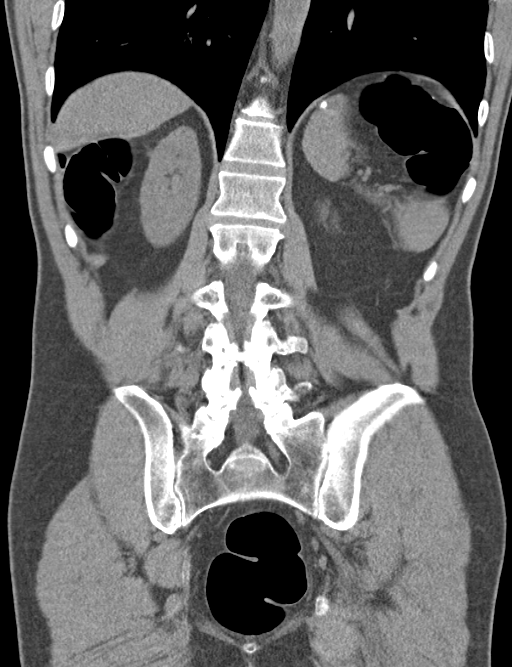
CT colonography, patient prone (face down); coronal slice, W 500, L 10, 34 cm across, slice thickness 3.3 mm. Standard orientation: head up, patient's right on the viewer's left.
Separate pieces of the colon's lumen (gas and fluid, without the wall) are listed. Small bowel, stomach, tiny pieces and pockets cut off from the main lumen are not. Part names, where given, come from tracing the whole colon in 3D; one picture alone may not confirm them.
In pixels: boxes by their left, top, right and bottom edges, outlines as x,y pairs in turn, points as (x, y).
4 separate pieces of colon lumen.
1. Right colic (hepatic) flexure running into the ascending colon, on the patient's right: outline (91,145,99,149,118,177,116,180,98,165,93,165,113,192,109,223,97,233,85,230,78,223,76,217,85,217,67,201,65,190,65,177,72,158,83,157,83,149); 2.7 cm wide; no fluid.
2. Right colic (hepatic) flexure, on the patient's right: outline (104,141,122,141,124,143,128,156,128,165,127,169,123,174,110,157,110,154,100,144); 1.2 cm wide; gas-filled, no fluid.
3. Rectum, near the midline: (l=208, t=514, r=305, b=632); 3.7 cm wide; no fluid.
4. Descending colon, on the patient's left: outline (394,78,423,92,437,106,453,109,467,130,467,164,446,190,424,184,410,172,408,160,428,156,430,150,397,151,383,139,380,126,366,116,363,104,368,91); 4.0 cm wide; gas only.